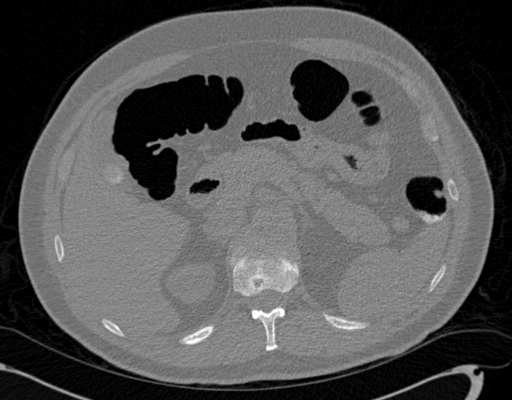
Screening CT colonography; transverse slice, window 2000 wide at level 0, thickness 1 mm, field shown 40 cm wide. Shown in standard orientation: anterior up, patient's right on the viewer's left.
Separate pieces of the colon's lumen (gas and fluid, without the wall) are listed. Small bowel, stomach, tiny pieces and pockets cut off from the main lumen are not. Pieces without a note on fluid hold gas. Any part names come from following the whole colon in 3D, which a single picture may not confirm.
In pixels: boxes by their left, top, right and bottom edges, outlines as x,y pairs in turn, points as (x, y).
Position: supine, as the fluid layers on the back side.
Height: about 15 cm above the iliac crests. Colon lumen: 5 pieces.
Loop of colon, on the patient's right, at outline (194,75,202,76,206,86,210,76,219,77,227,95,227,79,235,78,242,95,220,127,213,129,205,122,196,132,187,127,181,135,175,132,145,143,147,148,159,144,151,152,154,156,169,148,177,158,172,193,156,199,133,176,130,162,115,149,113,135,118,109,136,90): 4.0 cm wide. Loop of colon, on the patient's left, at (l=291, t=60, r=348, b=120): 3.8 cm wide. Loop of colon, on the patient's left, at (l=352, t=92, r=370, b=105): 1.0 cm wide. Loop of colon, on the patient's left, at (l=361, t=107, r=378, b=124): 0.8 cm wide. Loop of colon, on the patient's left, at (l=406, t=178, r=445, b=222): 2.0 cm wide, fluid fills about 20%, tagged (340 HU), up to 11 mm deep, fluid at (l=418, t=209, r=444, b=222).